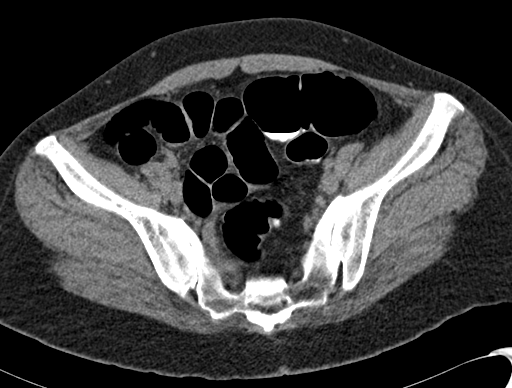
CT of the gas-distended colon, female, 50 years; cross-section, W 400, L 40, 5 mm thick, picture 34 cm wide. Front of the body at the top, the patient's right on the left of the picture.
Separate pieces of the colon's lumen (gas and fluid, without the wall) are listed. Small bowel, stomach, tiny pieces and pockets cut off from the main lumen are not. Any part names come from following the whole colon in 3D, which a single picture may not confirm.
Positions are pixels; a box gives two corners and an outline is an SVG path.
Patient supine (face up): fluid settles along the posterior wall.
The slice lies about 7 cm below the iliac crests. Colon lumen: 3 pieces.
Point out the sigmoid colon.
Near the midline, outline M256 202L267 207L271 204L275 212L266 215V229L253 232L257 239L253 251L243 253L233 248L228 241L225 230L226 215L235 209L251 206Z, 2.0 cm wide, no fluid; on the patient's left, x1=288 y1=133 x2=325 y2=159, 1.5 cm wide, gas only.
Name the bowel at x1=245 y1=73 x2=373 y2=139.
Transverse colon, 3.6 cm wide, under 5% fluid, tagged bright, near 570 HU, up to 7 mm deep, fluid at x1=266 y1=130 x2=296 y2=139.